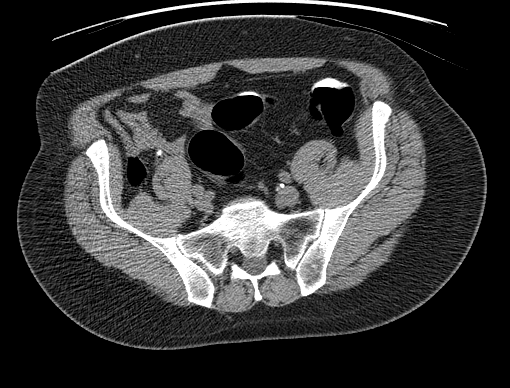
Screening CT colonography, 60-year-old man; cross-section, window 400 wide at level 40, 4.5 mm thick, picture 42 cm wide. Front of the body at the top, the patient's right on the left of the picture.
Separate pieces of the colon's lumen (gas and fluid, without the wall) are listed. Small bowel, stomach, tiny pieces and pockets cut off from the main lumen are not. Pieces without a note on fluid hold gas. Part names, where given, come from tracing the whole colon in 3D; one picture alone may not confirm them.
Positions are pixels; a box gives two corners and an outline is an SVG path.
Position: prone, as the fluid layers on the anterior side.
Height: about 6 cm below the iliac crests. 3 separate pieces of colon lumen.
Sigmoid colon, on the patient's right, at x1=190 y1=131 x2=242 y2=172: 3.0 cm wide. Sigmoid colon, near the midline, at outline M248 91L257 94L261 102V107L257 113L253 112L248 121L237 127H226L218 123L213 115L215 107L223 101L234 100L240 93Z: 2.3 cm wide, about 5% fluid, contrast-tagged, about 370 HU, up to 5 mm deep, fluid at x1=239 y1=91 x2=257 y2=96. Sigmoid colon, on the patient's left, at outline M325 79H332L345 85L351 97V108L339 125L338 127L341 131L338 134L333 133L332 127L324 112V106L315 97L316 85Z: 2.4 cm wide, about 20% fluid, tagged (610 HU), up to 10 mm deep, fluid at x1=316 y1=79 x2=346 y2=90.